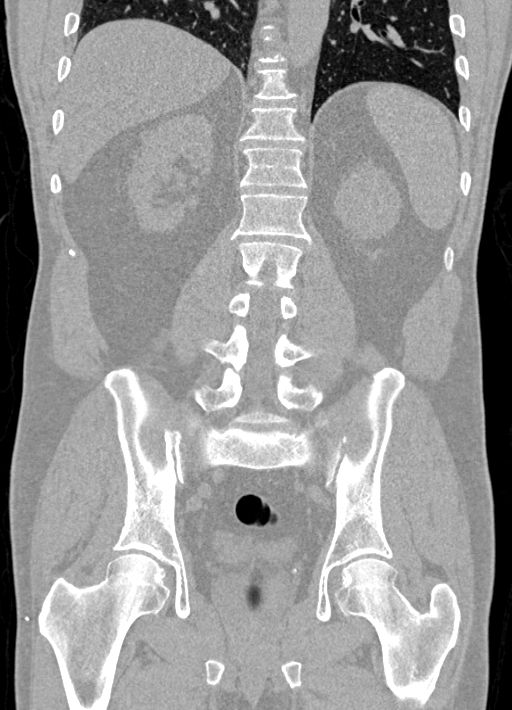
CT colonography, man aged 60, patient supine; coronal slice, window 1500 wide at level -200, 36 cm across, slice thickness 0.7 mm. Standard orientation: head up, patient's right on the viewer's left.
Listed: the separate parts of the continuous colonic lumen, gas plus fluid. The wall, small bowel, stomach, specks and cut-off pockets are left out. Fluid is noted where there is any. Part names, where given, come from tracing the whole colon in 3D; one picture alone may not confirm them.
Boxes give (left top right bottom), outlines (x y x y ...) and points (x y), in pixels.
Colon lumen: one piece.
1. Loop of colon, near the midline: (236 495 269 524); 1.8 cm wide.